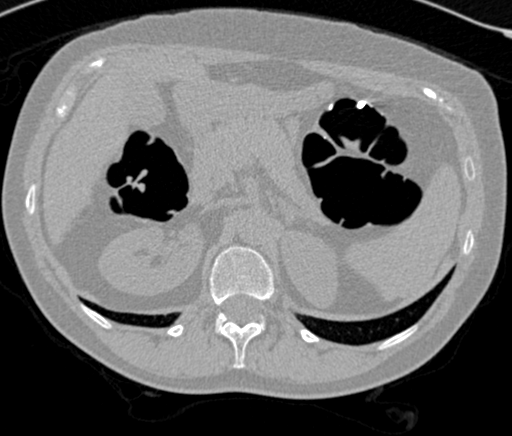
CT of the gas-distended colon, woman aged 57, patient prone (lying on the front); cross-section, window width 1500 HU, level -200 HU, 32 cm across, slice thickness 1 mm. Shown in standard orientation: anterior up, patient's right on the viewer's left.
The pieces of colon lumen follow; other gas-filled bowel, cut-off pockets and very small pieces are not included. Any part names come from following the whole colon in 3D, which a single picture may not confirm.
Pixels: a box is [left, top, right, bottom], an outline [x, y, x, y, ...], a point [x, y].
Level: about 12 cm above the top of the iliac crests. The open lumen of the colon shows in 3 places.
1. Hepatic flexure, on the patient's right: outline [137, 131, 148, 136, 146, 145, 157, 138, 170, 148, 186, 176, 184, 195, 187, 201, 178, 210, 168, 209, 165, 212, 171, 215, 168, 219, 157, 220, 123, 210, 116, 212, 112, 208, 112, 198, 123, 208, 123, 198, 119, 194, 122, 188, 130, 186, 141, 193, 146, 190, 146, 184, 140, 181, 149, 172, 145, 167, 134, 179, 126, 175, 125, 181, 118, 186, 111, 185, 107, 178, 108, 170, 122, 159, 126, 143]; 2.6 cm wide; filled with gas.
2. Descending colon running into the left colic (splenic) flexure, on the patient's left: outline [312, 133, 335, 151, 313, 163, 312, 168, 323, 167, 339, 157, 381, 165, 382, 179, 390, 172, 419, 188, 416, 206, 402, 220, 390, 224, 367, 221, 357, 227, 346, 227, 343, 217, 338, 222, 331, 219, 323, 212, 323, 198, 315, 194, 303, 163, 304, 141]; 3.8 cm wide; gas only.
3. Left colic (splenic) flexure running into the transverse colon, on the patient's left: outline [341, 99, 353, 100, 354, 107, 358, 110, 366, 105, 373, 108, 384, 118, 385, 128, 393, 127, 396, 130, 406, 149, 400, 162, 389, 163, 384, 157, 378, 159, 369, 154, 377, 143, 379, 134, 364, 151, 360, 148, 362, 141, 359, 137, 350, 139, 339, 134, 337, 137, 342, 146, 333, 139, 320, 125, 320, 120]; 2.0 cm wide; gas-filled; some tagged residue lies along the wall.